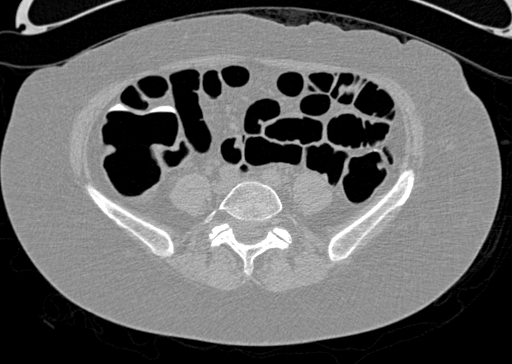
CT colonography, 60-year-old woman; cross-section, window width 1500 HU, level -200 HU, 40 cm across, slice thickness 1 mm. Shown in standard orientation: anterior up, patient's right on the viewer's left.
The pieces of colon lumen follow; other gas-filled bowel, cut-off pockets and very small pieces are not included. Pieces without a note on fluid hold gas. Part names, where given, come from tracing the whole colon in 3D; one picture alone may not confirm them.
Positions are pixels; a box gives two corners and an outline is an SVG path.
Position: prone (face down), as the fluid layers on the anterior side.
The slice lies about 1 cm below the top of the iliac crests. Colon lumen: 2 pieces.
| Part | Side | Place | Width | Content |
| --- | --- | --- | --- | --- |
| cecum near the ascending colon | on the patient's right | x1=102 y1=105 x2=177 y2=195 | 3.6 cm | about 5% fluid, tagged (810 HU), up to 6 mm deep, fluid at x1=111 y1=105 x2=125 y2=111 and x1=149 y1=106 x2=173 y2=113 |
| sigmoid-descending junction | on the patient's left | x1=343 y1=152 x2=385 y2=201 | 2.4 cm | gas |